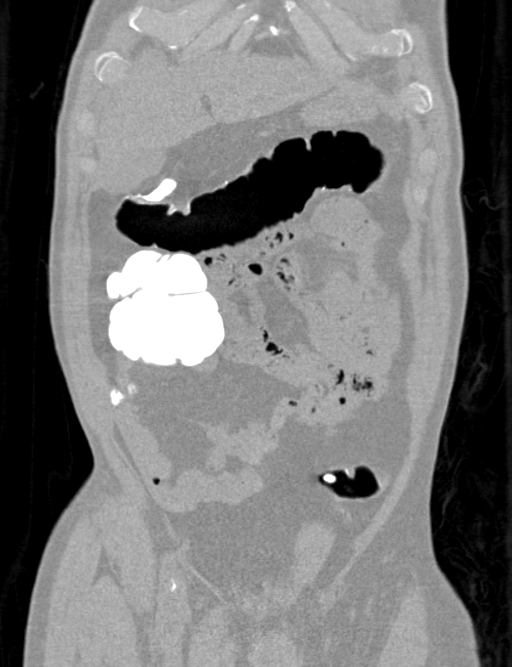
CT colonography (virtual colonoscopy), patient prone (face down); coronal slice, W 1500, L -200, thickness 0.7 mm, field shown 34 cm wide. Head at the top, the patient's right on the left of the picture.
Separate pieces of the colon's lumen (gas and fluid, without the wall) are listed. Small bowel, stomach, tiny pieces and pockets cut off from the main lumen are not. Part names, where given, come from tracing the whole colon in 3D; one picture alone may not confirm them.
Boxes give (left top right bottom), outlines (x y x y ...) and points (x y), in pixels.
Colon lumen: 3 pieces.
1. Cecum near the ascending colon, on the patient's right: (107 251 219 365); 5.6 cm wide; fluid-filled, almost no gas, tagged bright, near 950 HU.
2. Transverse colon, across the midline: outline (321 131 330 131 333 137 338 131 358 132 379 152 379 172 362 191 355 191 351 182 337 187 316 186 299 212 294 210 291 216 264 225 254 235 232 244 225 242 195 253 169 250 155 242 140 244 118 226 117 216 124 200 147 196 163 180 175 182 167 195 136 201 169 204 173 210 183 210 188 215 194 199 222 190 241 176 247 179 259 159 272 159 280 143 301 139 310 152 313 135); 3.8 cm wide; a little fluid, tagged bright, near 1280 HU, fluid at (124 180 175 204).
3. Sigmoid colon, on the patient's left: (320 468 376 497); 1.6 cm wide; 15% of it is fluid, tagged bright, near 900 HU, fluid at (322 473 336 484).